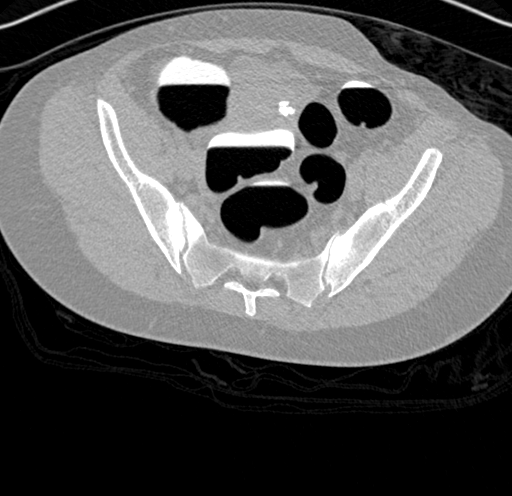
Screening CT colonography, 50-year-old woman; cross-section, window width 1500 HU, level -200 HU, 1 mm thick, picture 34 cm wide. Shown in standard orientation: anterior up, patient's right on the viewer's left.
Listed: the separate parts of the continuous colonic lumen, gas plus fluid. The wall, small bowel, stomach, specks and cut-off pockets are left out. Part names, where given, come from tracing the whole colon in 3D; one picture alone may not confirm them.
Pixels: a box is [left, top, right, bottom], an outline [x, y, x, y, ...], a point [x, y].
The fluid lies against the anterior wall of the bowel, so the patient is prone.
Height: about 8 cm below the iliac crests. Colon lumen: 6 pieces.
| Part | Side | Place | Width | Content |
| --- | --- | --- | --- | --- |
| cecum | on the patient's right | [158, 58, 229, 130] | 4.3 cm | 40% of it is fluid, tagged bright, near 590 HU, up to 21 mm deep, fluid at [158, 58, 229, 88] |
| sigmoid colon | near the midline | [206, 130, 291, 191] | 2.9 cm | 35% of it is fluid, contrast-tagged, about 830 HU, up to 14 mm deep, fluid at [208, 130, 291, 150] |
| sigmoid colon near the rectum | near the midline | [221, 180, 307, 240] | 3.0 cm | 5% of it is fluid, tagged (410 HU), up to 5 mm deep, fluid at [254, 180, 288, 187] |
| sigmoid colon | on the patient's left | [299, 103, 336, 147] | 2.3 cm | no fluid |
| sigmoid colon | on the patient's left | [300, 155, 344, 202] | 1.9 cm | filled with gas |
| sigmoid colon | on the patient's left | [338, 82, 390, 127] | 2.5 cm | 10% of it is fluid, tagged bright, near 810 HU, up to 5 mm deep, fluid at [343, 82, 371, 89] |